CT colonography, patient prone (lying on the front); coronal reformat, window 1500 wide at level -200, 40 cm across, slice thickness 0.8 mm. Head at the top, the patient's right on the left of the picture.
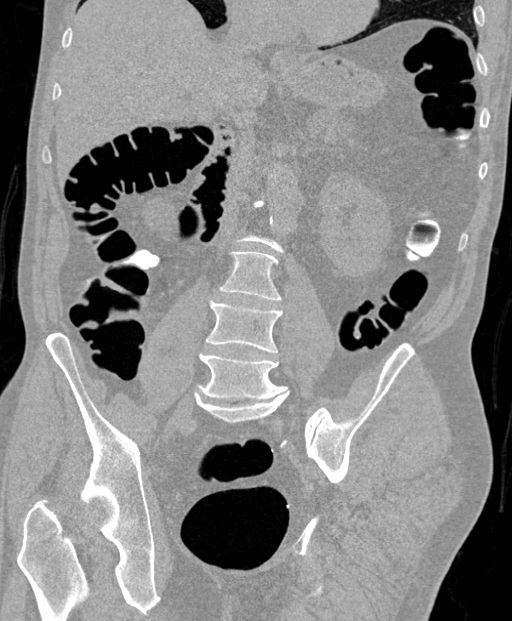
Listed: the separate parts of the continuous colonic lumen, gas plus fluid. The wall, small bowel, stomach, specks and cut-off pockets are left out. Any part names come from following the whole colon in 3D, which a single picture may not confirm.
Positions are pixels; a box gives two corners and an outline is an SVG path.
13 separate pieces of colon lumen.
1. Ascending colon near the right colic (hepatic) flexure, on the patient's right: outline M198 126L210 130L211 142L192 132L207 152L179 181L172 182L165 170L167 183L157 186L148 171L152 187L138 192L133 180L126 193L120 178L121 190L111 183L118 197L102 196L114 203L111 209L97 202L86 209L67 199V180L78 182L72 169L84 156L98 164L92 150L110 143L117 158L114 139L126 135L136 151L132 131L137 128L149 133L164 128L173 142L183 137L177 129Z; 2.9 cm wide; filled with gas.
2. Cecum near the ascending colon, on the patient's right: outline M122 267H136L147 278L144 293H133L130 297L137 306L118 308L112 305L107 310V317L101 323L87 319L76 326L70 317L71 308L77 304L83 306L89 304L86 293L94 282L98 281L99 286L123 295L127 292L125 287L106 275L114 268L118 270Z; 1.8 cm wide; gas, with bright residue at its wall.
3. Ascending colon, on the patient's right: x1=74 y1=212 x2=107 y2=220; 0.6 cm wide; gas only.
4. Cecum, on the patient's right: outline M129 321H135L141 326L143 340L137 345L140 356L135 374L129 379H124L116 372L99 366L93 360V356L100 355L102 351L91 347L94 341L86 340L80 331L95 330L100 325Z; 3.0 cm wide; filled with gas.
5. Ascending colon, on the patient's right: outline M109 218H114L117 222L116 226L112 230L99 234H92L86 228V226H93Z; 0.9 cm wide; filled with gas.
6. Ascending colon, on the patient's right: x1=98 y1=231 x2=135 y2=261; 1.9 cm wide; filled with gas.
7. Ascending colon, on the patient's right: x1=124 y1=250 x2=149 y2=264; 1.2 cm wide; fluid-filled, almost no gas, contrast-tagged, about 890 HU.
8. Rectum, near the midline: x1=181 y1=487 x2=288 y2=569; 6.2 cm wide; no fluid.
9. Sigmoid colon near the rectum, near the midline: x1=201 y1=440 x2=272 y2=481; 2.8 cm wide; no fluid.
10. Sigmoid-descending junction, on the patient's left: outline M365 301H369L373 305L366 313L358 315L352 327V336L356 340L362 337L360 326L364 319L370 320L376 330L379 328L377 320L386 329L387 333L381 338L378 344L375 343L372 347L364 344L353 349L346 348L340 339L342 323L349 313H356Z; 1.4 cm wide; gas-filled, no fluid.
11. Sigmoid-descending junction, on the patient's left: outline M410 271H415L425 278L426 288L417 303L411 309L406 310L400 324L393 328L380 317V309L387 303L384 297L392 306H399L390 296V291L394 283L402 275Z; 2.3 cm wide; gas-filled, no fluid.
12. Descending colon running into the splenic flexure, on the patient's left: x1=404 y1=28 x2=474 y2=131; 2.9 cm wide; gas-filled, no fluid.
13. Descending colon, on the patient's left: x1=406 y1=219 x2=439 y2=258; 2.1 cm wide; both gas and fluid.